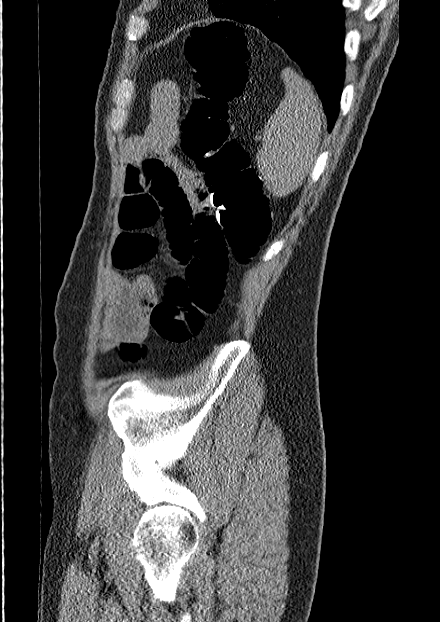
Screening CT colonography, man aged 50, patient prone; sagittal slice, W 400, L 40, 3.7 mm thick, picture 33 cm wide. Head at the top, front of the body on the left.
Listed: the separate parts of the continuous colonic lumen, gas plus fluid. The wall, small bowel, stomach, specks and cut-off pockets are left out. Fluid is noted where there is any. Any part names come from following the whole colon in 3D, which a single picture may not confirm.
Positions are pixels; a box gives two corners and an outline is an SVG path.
The plane lies 12 cm left of the midline. The open lumen of the colon shows in 3 places.
1. Descending colon: outline M208 101L224 102L226 117L208 114L199 119L225 122L227 135L219 145L198 157L208 160L227 143L236 144L244 152L248 164L231 173L237 175L248 169L258 179L259 195L269 213L268 231L258 245L230 242L221 222L226 203H214L217 191L210 190L214 182L208 183L207 171L183 147V126L193 106Z; 3.4 cm wide; gas-filled; some tagged residue lies along the wall.
2. Descending colon running into the splenic flexure: x1=187 y1=23 x2=247 y2=98; 2.7 cm wide.
3. Descending colon: x1=235 y1=248 x2=255 y2=256; 0.6 cm wide.